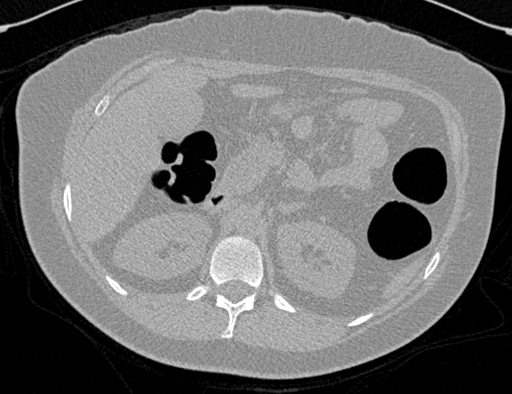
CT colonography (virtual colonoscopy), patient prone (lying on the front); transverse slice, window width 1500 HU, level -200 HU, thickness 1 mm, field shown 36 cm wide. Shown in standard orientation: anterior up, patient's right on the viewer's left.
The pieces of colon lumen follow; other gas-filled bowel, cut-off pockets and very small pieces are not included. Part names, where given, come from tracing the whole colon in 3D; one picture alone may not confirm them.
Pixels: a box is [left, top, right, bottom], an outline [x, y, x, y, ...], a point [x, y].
Height: about 14 cm above the top of the iliac crests. The open lumen of the colon shows in 3 places.
Transverse colon running into the hepatic flexure, on the patient's right, at outline [201, 131, 212, 137, 216, 151, 214, 159, 203, 160, 214, 170, 214, 177, 209, 181, 210, 188, 200, 201, 193, 202, 185, 194, 181, 195, 184, 202, 174, 200, 163, 186, 157, 187, 152, 179, 161, 171, 167, 171, 169, 177, 166, 184, 171, 187, 177, 178, 172, 166, 180, 166, 184, 155, 179, 151, 173, 161, 165, 162, 162, 150, 169, 142, 179, 146, 186, 137]: 2.4 cm wide, filled with gas. Descending colon, on the patient's left, at [368, 201, 430, 259]: 3.7 cm wide, no fluid. Transverse colon, on the patient's left, at [393, 148, 446, 203]: 3.5 cm wide, gas-filled, no fluid.